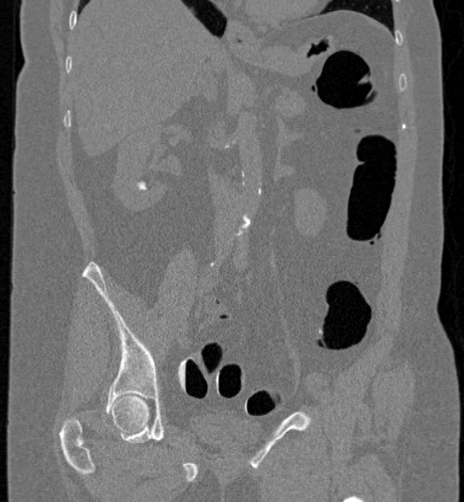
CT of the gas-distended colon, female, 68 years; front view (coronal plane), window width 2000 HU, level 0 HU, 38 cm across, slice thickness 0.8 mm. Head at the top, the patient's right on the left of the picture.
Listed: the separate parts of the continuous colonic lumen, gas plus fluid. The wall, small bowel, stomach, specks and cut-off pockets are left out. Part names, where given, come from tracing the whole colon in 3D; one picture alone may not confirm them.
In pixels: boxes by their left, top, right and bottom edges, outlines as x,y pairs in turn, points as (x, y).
Position: in right lateral decubitus, as the fluid layers on the right side.
Colon lumen: 7 pieces.
1. Sigmoid colon, on the patient's right: (l=178, t=357, r=206, b=398); 1.9 cm wide; fluid fills about 25%, contrast-tagged, about 690 HU, up to 8 mm deep, fluid at (l=178, t=361, r=187, b=390).
2. Sigmoid colon, near the midline: (l=202, t=343, r=220, b=372); 1.4 cm wide; gas only.
3. Sigmoid colon, near the midline: (l=219, t=365, r=240, b=396); 1.8 cm wide; gas-filled; some tagged residue lies along the wall.
4. Sigmoid colon, near the midline: (l=247, t=391, r=274, b=414); 1.7 cm wide; gas-filled; some tagged residue lies along the wall.
5. Left colic (splenic) flexure, on the patient's left: (l=317, t=50, r=370, b=107); 3.2 cm wide; gas only.
6. Junction of the sigmoid and descending colon, on the patient's left: (l=324, t=282, r=370, b=348); 3.3 cm wide; gas-filled, no fluid.
7. Descending colon, on the patient's left: (l=347, t=135, r=395, b=239); 3.3 cm wide; no fluid.